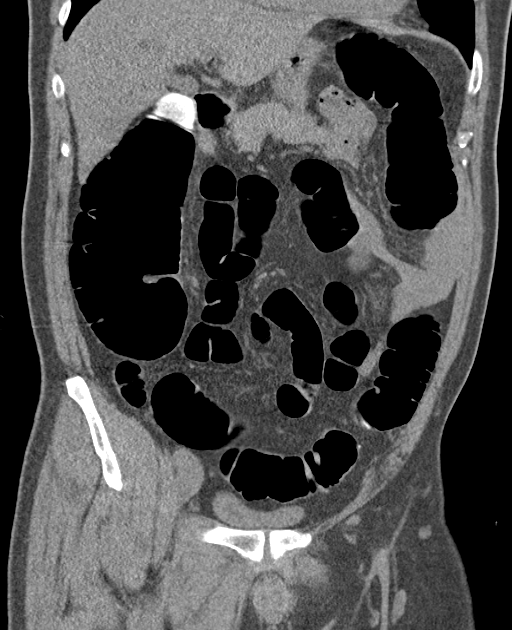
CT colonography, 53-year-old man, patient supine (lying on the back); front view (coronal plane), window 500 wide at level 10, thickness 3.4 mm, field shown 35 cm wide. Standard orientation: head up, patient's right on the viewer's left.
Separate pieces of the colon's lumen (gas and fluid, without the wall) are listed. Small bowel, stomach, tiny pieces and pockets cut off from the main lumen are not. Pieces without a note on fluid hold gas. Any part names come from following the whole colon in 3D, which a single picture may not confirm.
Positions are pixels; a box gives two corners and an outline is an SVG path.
Colon lumen: 7 pieces.
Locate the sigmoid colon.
On the patient's right, outline M173 374L182 375L191 383V398L200 394L203 401L225 416L227 426L219 445L199 447L181 443L158 421L152 402L154 389L160 381Z, 3.2 cm wide; near the midline, x1=221 y1=451 x2=234 y2=471, 0.6 cm wide; near the midline, x1=231 y1=451 x2=306 y2=499, 2.8 cm wide; on the patient's left, outline M331 432L345 433L350 437L355 451V458L346 470L340 473L336 482H328L323 485L318 482L316 474L305 457L310 453L314 465L318 470H321V453L314 447L318 441H324L327 434Z, 2.2 cm wide.
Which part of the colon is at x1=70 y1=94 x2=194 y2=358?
Stretch from the ascending colon to the cecum, 5.6 cm wide, 5% of it is fluid, contrast-tagged, about 600 HU, fluid at x1=146 y1=94 x2=194 y2=128.
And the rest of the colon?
Descending colon running into the splenic flexure, on the patient's left, outline M357 35H372L375 44L381 40L404 51L423 68L437 90L441 112L424 118L441 123L449 170L455 182V190H449L447 195L455 196V203L430 227H408L393 213L395 208L404 207L402 202L391 201L387 194L388 170L394 164L390 161L388 129L403 121L393 116L400 101L387 106L376 97L375 89L365 97L349 84L339 50Z, 4.1 cm wide.
Junction of the sigmoid and descending colon, on the patient's left, outline M418 319L435 324L428 329L438 337V347L431 349L436 354L433 366L422 368L428 377L417 380L424 386L418 399L412 395L409 398L415 403L409 418L401 424L379 428L365 417L361 401L368 392L382 393V387L376 384L379 378H391L390 374L382 373L380 363L387 350L396 353L399 349L390 346L392 329L401 322Z, 2.5 cm wide.